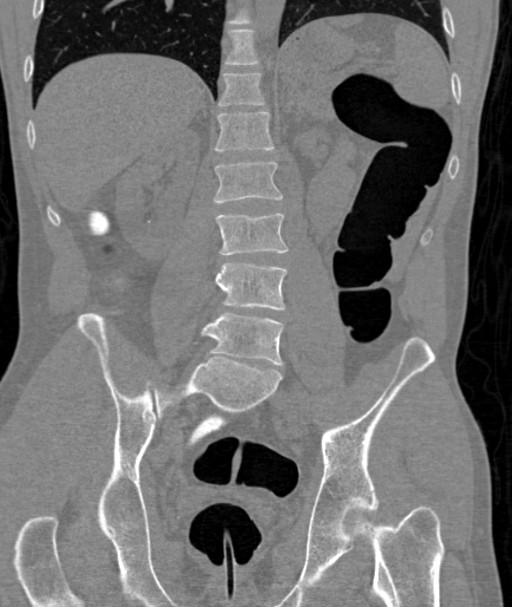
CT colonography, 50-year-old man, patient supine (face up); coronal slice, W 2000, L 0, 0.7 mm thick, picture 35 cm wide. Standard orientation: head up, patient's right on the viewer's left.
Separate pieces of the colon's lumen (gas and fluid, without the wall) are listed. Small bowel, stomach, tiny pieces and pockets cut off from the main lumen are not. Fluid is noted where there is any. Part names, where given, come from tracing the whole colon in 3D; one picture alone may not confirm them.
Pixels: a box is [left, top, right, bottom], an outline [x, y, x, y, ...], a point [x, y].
Colon lumen: 6 pieces.
1. Ascending colon, on the patient's right: [90, 211, 108, 234]; 1.2 cm wide; fluid-filled, almost no gas, tagged bright, near 1020 HU.
2. Rectum, near the midline: [190, 504, 260, 565]; 2.3 cm wide; gas-filled; some tagged residue lies along the wall.
3. Upper rectum or lowest sigmoid colon, near the midline: [194, 437, 238, 483]; 2.2 cm wide.
4. Sigmoid colon, near the midline: [236, 443, 297, 496]; 2.6 cm wide.
5. Descending colon, on the patient's left: outline [356, 74, 385, 81, 404, 102, 432, 110, 447, 126, 451, 141, 437, 180, 431, 186, 423, 185, 424, 195, 406, 218, 403, 232, 395, 238, 386, 235, 391, 257, 387, 271, 368, 285, 340, 286, 334, 274, 334, 255, 346, 251, 339, 245, 339, 236, 346, 217, 353, 212, 370, 165, 387, 146, 405, 149, 409, 145, 402, 140, 374, 140, 353, 130, 338, 116, 333, 92]; 4.1 cm wide.
6. Descending colon near the sigmoid colon, on the patient's left: [339, 288, 390, 341]; 2.9 cm wide.